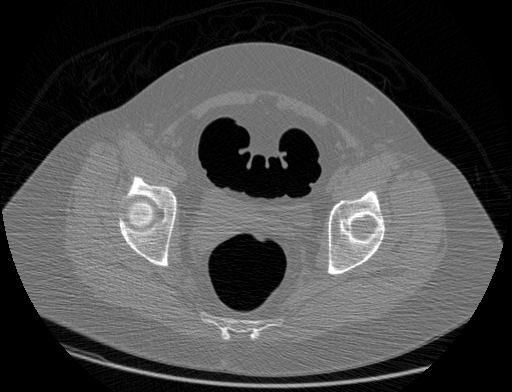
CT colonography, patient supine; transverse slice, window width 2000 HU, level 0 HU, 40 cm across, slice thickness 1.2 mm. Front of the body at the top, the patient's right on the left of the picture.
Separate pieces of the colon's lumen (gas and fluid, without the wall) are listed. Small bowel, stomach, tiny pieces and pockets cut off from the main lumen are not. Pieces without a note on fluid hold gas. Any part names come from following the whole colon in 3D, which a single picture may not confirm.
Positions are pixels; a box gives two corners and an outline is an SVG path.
The slice lies about 12 cm below the iliac crests. Colon lumen: 2 pieces.
Sigmoid colon, across the midline, at outline M221 118L233 120L247 132V146L237 150L239 155L249 153L247 170L257 155L264 158L266 169L271 157L278 158L286 169L288 163L283 157L287 152L279 149L280 140L289 130L304 132L316 148L320 167L317 178L307 185L310 190L301 196L284 193L264 197L216 185L202 166L199 144L206 127Z: 3.1 cm wide. Rectum, near the midline, at x1=209 y1=234 x2=285 y2=310: 5.2 cm wide.
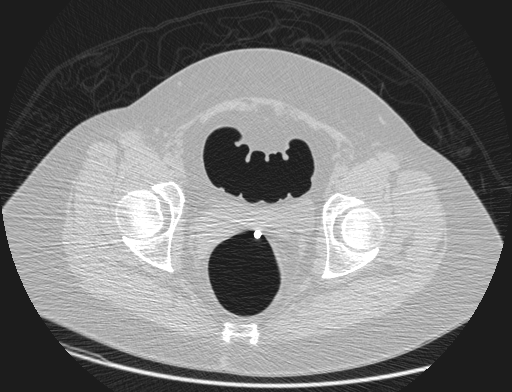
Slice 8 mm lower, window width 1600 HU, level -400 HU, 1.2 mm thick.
Colon lumen: 2 pieces.
Sigmoid colon, across the midline, at x1=204 y1=128 x2=313 y2=202: 3.1 cm wide. Rectum, near the midline, at x1=208 y1=231 x2=279 y2=315: 5.3 cm wide, gas-filled; some tagged residue lies along the wall.
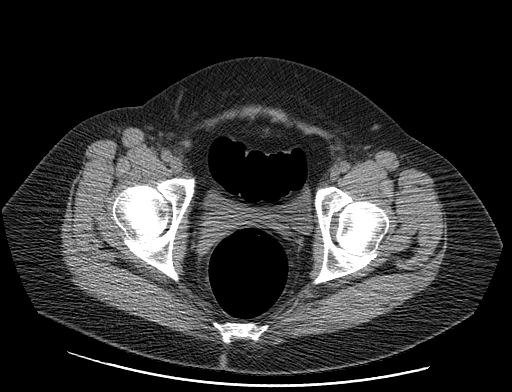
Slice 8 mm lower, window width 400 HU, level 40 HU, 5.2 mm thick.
2 separate pieces of colon lumen.
Rectum, near the midline, at x1=210 y1=230 x2=285 y2=317: 5.8 cm wide. Sigmoid colon, across the midline, at x1=212 y1=140 x2=303 y2=200: 3.3 cm wide.